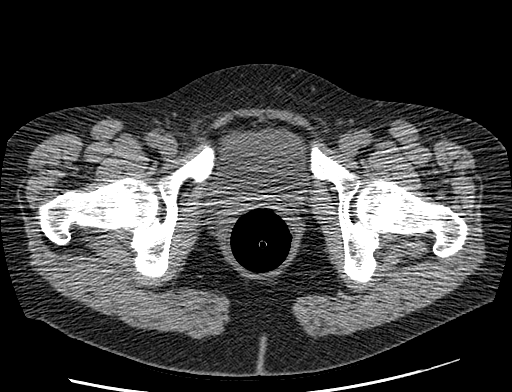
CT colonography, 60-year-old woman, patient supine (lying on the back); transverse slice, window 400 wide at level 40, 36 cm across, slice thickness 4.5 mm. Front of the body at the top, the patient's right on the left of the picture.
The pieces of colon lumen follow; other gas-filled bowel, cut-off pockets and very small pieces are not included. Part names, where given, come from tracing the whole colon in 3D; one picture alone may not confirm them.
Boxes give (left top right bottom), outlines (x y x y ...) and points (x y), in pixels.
The slice lies about 16 cm below the top of the iliac crests. One piece of colon lumen.
1. Rectum, near the midline: (231 212 290 270); 3.6 cm wide; gas-filled, no fluid.
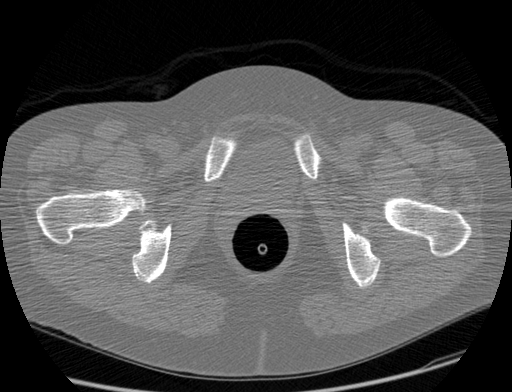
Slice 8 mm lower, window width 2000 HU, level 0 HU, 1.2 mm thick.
The open lumen of the colon shows in one place.
1. Rectum, near the midline: (233 215 287 270); 3.7 cm wide; no fluid.
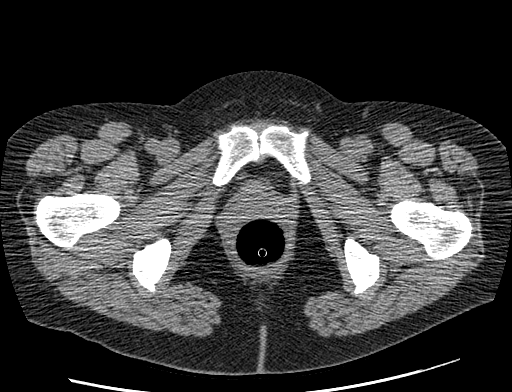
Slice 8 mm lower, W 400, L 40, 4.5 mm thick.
One piece of colon lumen.
1. Rectum, near the midline: (238 222 282 262); 2.5 cm wide; gas only.